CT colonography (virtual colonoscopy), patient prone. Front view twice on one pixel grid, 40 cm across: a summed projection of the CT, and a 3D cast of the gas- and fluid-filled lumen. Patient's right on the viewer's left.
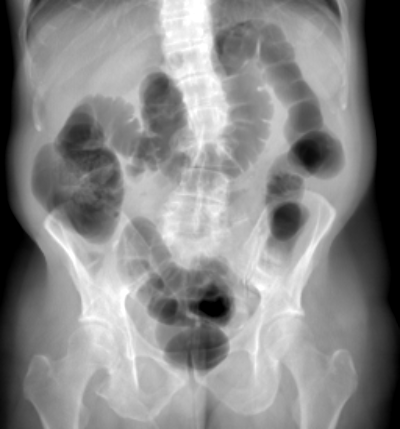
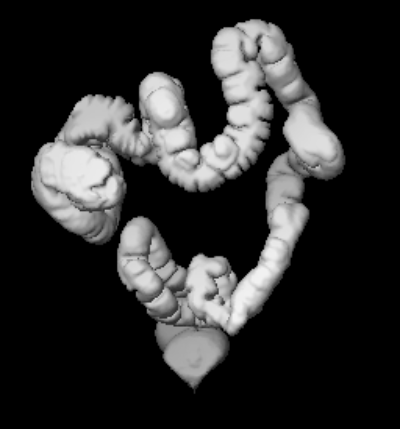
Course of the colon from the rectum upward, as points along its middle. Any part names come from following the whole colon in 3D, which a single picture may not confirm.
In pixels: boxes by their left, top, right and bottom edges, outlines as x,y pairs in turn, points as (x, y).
Rectum: (192, 383) -> (184, 362) -> (189, 337) -> (184, 326).
Rectosigmoid region: (184, 326) -> (205, 302) -> (214, 290).
Sigmoid colon: (214, 290) -> (176, 283) -> (157, 267) -> (143, 233) -> (134, 250) -> (137, 276) -> (157, 294) -> (165, 308) -> (193, 312) -> (221, 311) -> (219, 292) -> (208, 269) -> (207, 303) -> (240, 317) -> (249, 297) -> (273, 265) -> (284, 239) -> (295, 222).
Sigmoid-descending junction: (295, 222) -> (285, 224) -> (279, 204) -> (280, 188).
Descending colon: (280, 188) -> (292, 165) -> (306, 153) -> (323, 160) -> (323, 147) -> (304, 120) -> (306, 102) -> (281, 76) -> (275, 58).
Splenic flexure: (275, 58) -> (249, 39) -> (225, 57).
Transverse colon: (225, 57) -> (243, 92) -> (251, 127) -> (230, 159) -> (198, 175) -> (176, 150) -> (168, 113) -> (158, 91) -> (167, 119) -> (146, 148) -> (115, 126) -> (90, 128).
Right colic (hepatic) flexure: (90, 128) -> (74, 140) -> (88, 153) -> (95, 160).
Ascending colon: (95, 160) -> (105, 191).
Cecum-ascending junction: (105, 191) -> (97, 216) -> (80, 213) -> (57, 185) -> (66, 170).
Cecum: (66, 170) -> (87, 189).
Centerline length 207 cm. Lumen volume: 1,910 mL gas, 130 mL fluid. Most fluid lies in the cecum (50 mL). Widest in the cecum-ascending junction, 4.0 cm. The splenic flexure is 15 cm and the hepatic flexure 5 cm above the top of the iliac crests.